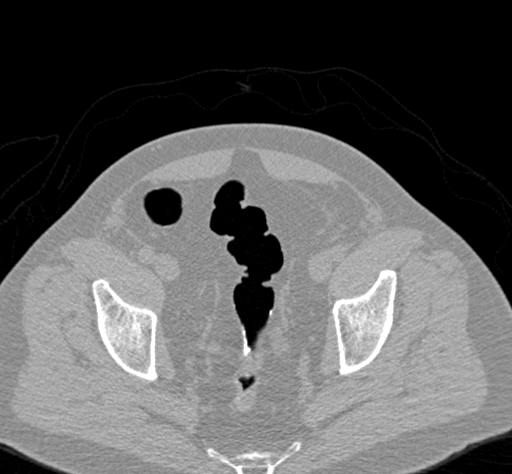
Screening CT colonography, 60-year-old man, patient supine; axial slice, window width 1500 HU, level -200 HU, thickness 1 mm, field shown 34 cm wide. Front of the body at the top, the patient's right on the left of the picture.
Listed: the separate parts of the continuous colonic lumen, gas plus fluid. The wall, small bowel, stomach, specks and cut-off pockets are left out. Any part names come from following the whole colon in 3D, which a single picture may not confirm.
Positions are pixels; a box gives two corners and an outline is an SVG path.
Level: about 10 cm below the top of the iliac crests. The open lumen of the colon shows in 2 places.
1. Colonic loop, on the patient's right: x1=145 y1=189 x2=180 y2=224; 2.2 cm wide; gas-filled, no fluid.
2. Colonic loop, near the midline: outline M230 181L242 186L243 198L238 201L242 210L249 206L263 212L267 229L262 234L277 240L282 255L278 270L260 283L271 288L272 306L250 345L234 300L236 286L249 276L248 266L239 263L228 249L235 236L219 234L210 226L216 195Z; 2.4 cm wide; gas-filled; some tagged residue lies along the wall.